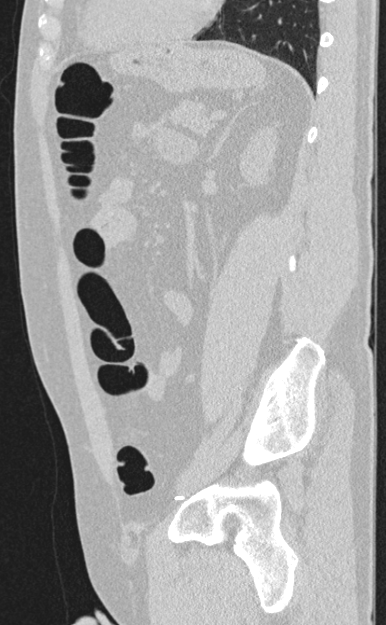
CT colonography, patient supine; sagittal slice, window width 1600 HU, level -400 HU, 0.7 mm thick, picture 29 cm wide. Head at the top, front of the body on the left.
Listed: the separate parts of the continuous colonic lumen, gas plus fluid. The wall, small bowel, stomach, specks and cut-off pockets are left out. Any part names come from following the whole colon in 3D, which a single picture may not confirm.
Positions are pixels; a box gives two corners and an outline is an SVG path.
The plane lies 4 cm left of the midline. Colon lumen: 5 pieces.
1. Transverse colon: x1=56 y1=64 x2=112 y2=116; 3.1 cm wide; gas only.
2. Transverse colon: x1=57 y1=117 x2=93 y2=137; 1.4 cm wide; filled with gas.
3. Transverse colon: x1=62 y1=141 x2=93 y2=171; 1.8 cm wide; no fluid.
4. Transverse colon: x1=69 y1=176 x2=89 y2=185; 0.7 cm wide; gas only.
5. Sigmoid colon: outline M126 446H130L137 450L145 461L143 470L145 472L148 471L153 478V483L149 488L132 494L127 493L124 489L126 484L120 479L118 472V467H123L126 462L122 459L119 460L117 456L120 450Z; 1.8 cm wide; gas-filled, no fluid.